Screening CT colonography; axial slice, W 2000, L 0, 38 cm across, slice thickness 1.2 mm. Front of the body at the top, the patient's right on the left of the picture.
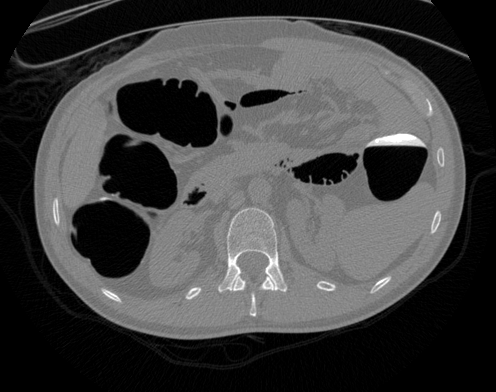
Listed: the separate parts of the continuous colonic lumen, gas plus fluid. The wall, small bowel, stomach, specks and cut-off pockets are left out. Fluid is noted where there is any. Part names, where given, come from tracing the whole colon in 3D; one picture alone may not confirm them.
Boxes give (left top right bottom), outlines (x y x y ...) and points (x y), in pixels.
Patient prone (lying on the front): fluid settles along the front wall.
The slice lies about 12 cm above the top of the iliac crests. The open lumen of the colon shows in 5 places.
Ascending colon near the hepatic flexure, on the patient's right, at (71 201 149 277): 4.8 cm wide. Transverse colon running into the hepatic flexure, on the patient's right, at (100 135 176 208): 4.2 cm wide. Transverse colon, on the patient's right, at (117 79 216 146): 3.9 cm wide. Transverse colon, near the midline, at (221 116 231 134): 0.8 cm wide. Descending colon, on the patient's left, at (363 133 426 200): 4.2 cm wide, fluid fills about 20%, tagged bright, near 960 HU, up to 12 mm deep, fluid at (367 133 425 148).